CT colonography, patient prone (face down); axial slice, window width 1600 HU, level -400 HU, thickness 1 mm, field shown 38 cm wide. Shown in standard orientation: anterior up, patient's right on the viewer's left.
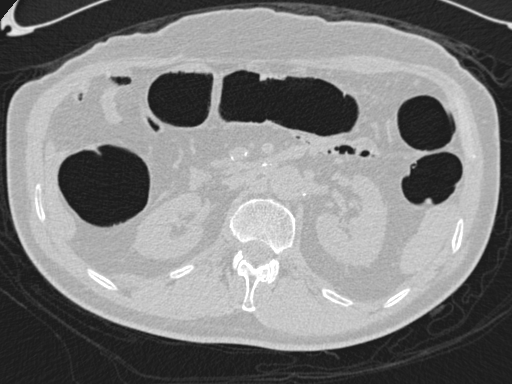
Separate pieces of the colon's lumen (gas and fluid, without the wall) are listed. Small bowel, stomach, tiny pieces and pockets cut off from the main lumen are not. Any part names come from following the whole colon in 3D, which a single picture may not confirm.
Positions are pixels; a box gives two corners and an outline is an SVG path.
The slice lies about 10 cm above the top of the iliac crests. 5 separate pieces of colon lumen.
1. Upper cecum or lowest ascending colon, on the patient's right: x1=58 y1=145 x2=148 y2=225; 5.1 cm wide; no fluid.
2. Transverse colon, on the patient's right: x1=148 y1=72 x2=212 y2=126; 3.8 cm wide; gas only.
3. Transverse colon, near the midline: x1=220 y1=71 x2=356 y2=135; 3.9 cm wide; gas only.
4. Transverse colon, on the patient's left: x1=398 y1=96 x2=454 y2=149; 3.6 cm wide; gas-filled, no fluid.
5. Descending colon, on the patient's left: x1=402 y1=153 x2=461 y2=203; 3.1 cm wide; gas-filled, no fluid.